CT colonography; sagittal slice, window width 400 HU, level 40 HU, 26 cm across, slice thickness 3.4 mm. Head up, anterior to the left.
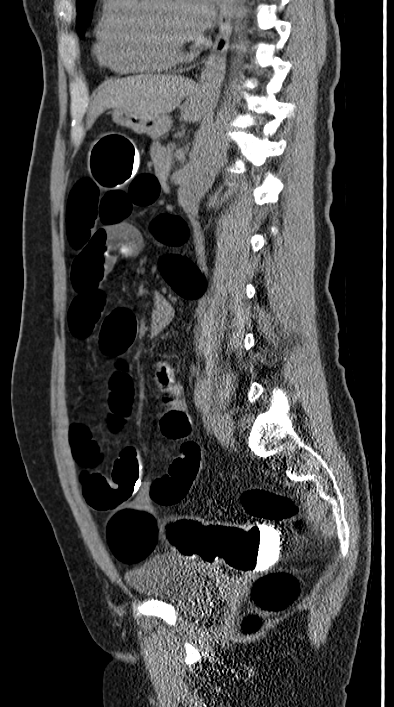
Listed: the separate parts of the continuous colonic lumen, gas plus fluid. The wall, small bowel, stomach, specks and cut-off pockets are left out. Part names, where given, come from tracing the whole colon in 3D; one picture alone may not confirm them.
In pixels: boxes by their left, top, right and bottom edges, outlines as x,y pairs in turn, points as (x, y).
The fluid lies against the back wall of the bowel, so the patient is supine (lying on the back).
The plane lies 3 cm left of the midline. 5 separate pieces of colon lumen.
Transverse colon at (l=91, t=136, r=138, b=185): 2.9 cm wide, 5% of it is fluid, contrast-tagged, about 1280 HU, up to 5 mm deep, fluid at (l=131, t=151, r=138, b=175). Cecum at (l=109, t=512, r=154, b=561): 3.0 cm wide, gas-filled, no fluid. Sigmoid colon at (l=172, t=523, r=279, b=569): 2.5 cm wide, 25% of it is fluid, tagged bright, near 1200 HU, up to 18 mm deep, fluid at (l=253, t=526, r=279, b=569). Rectosigmoid region at (l=244, t=492, r=293, b=518): 1.6 cm wide, gas only. Rectum at (l=255, t=576, r=295, b=607): 2.1 cm wide, gas-filled, no fluid.